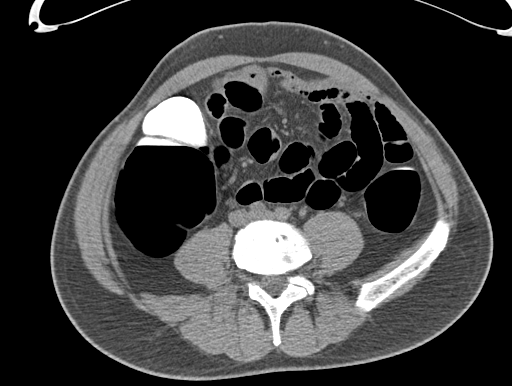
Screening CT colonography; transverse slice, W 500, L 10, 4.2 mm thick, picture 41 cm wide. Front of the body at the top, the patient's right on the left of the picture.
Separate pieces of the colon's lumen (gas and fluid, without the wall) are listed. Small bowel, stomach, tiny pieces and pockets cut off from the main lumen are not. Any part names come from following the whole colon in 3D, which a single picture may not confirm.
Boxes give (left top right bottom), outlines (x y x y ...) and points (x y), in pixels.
Patient prone (face down): fluid settles along the front wall.
The slice lies about 1 cm below the iliac crests. The open lumen of the colon shows in 2 places.
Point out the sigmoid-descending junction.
On the patient's left, (366 171 418 231), 3.4 cm wide, gas-filled, no fluid.
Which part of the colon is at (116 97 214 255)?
Stretch from the ascending colon to the cecum, 6.7 cm wide, fluid fills about 25%, tagged (710 HU), up to 43 mm deep, fluid at (136 97 206 150).